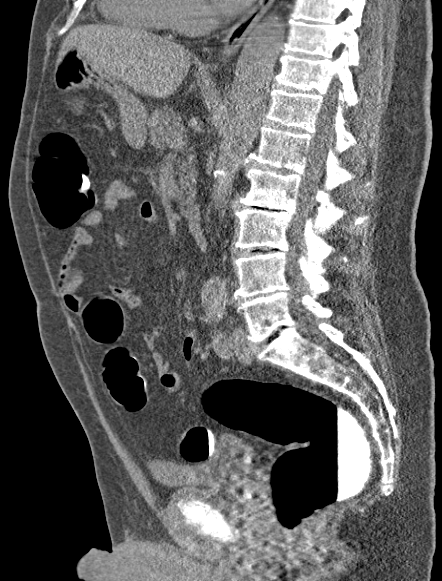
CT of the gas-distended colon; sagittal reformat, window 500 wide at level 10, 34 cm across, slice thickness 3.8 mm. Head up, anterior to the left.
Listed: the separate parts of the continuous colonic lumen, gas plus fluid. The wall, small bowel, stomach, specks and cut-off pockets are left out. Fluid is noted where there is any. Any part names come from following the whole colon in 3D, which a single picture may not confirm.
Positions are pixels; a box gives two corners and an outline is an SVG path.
The fluid lies against the posterior wall of the bowel, so the patient is supine (lying on the back).
The plane lies in the midline. 5 separate pieces of colon lumen.
1. Transverse colon: x1=33 y1=134 x2=86 y2=226; 3.0 cm wide; gas, with bright residue at its wall.
2. Sigmoid colon: x1=85 y1=302 x2=121 y2=340; 2.7 cm wide.
3. Sigmoid colon: outline M117 349L123 350L127 357L134 360L136 370L131 375L140 378L142 381L141 395L144 397V401L141 406L135 409H130L127 401H119L111 393V389L104 378V373L108 367L106 358L111 351Z; 2.1 cm wide.
4. Sigmoid colon: x1=181 y1=428 x2=213 y2=460; 2.1 cm wide; about 20% fluid, tagged bright, near 490 HU, up to 7 mm deep, fluid at x1=205 y1=430 x2=213 y2=452.
5. Stretch from the rectum to the sigmoid colon: outline M235 380L289 387L346 411L368 442L369 472L362 488L344 499L316 506L291 526L281 521L274 492L275 465L286 453L310 449L313 443L309 438L274 441L231 427L209 413L204 403L207 392L217 383Z; 4.8 cm wide; 20% of it is fluid, contrast-tagged, about 710 HU, up to 28 mm deep, fluid at x1=334 y1=408 x2=370 y2=500.